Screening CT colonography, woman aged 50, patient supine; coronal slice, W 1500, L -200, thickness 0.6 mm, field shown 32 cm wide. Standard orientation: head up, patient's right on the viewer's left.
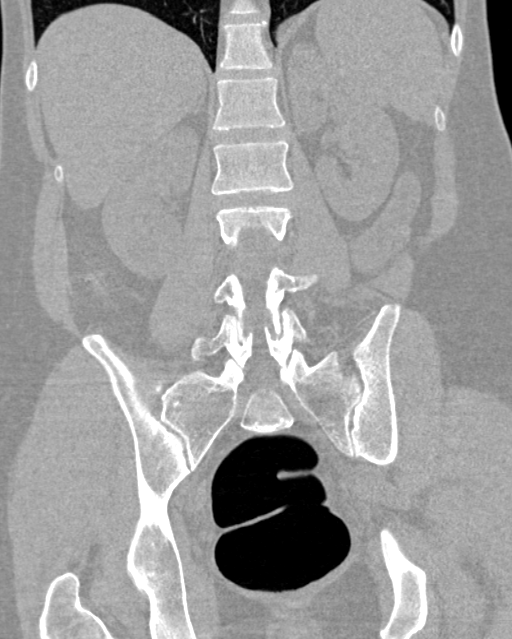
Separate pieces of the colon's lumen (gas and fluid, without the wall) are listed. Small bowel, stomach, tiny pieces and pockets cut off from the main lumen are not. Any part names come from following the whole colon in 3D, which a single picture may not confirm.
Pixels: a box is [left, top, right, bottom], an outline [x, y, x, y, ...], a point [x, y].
The open lumen of the colon shows in one place.
Rectum near the sigmoid colon, near the midline, at [212, 436, 349, 591]: 4.7 cm wide, no fluid.